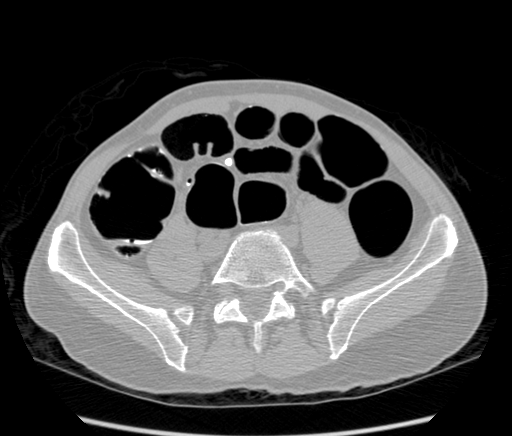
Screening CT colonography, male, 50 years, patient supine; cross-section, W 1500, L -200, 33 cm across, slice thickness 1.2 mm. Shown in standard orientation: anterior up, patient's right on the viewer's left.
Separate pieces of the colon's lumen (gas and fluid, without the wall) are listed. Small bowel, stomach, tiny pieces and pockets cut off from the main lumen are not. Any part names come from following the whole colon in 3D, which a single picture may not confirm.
Pixels: a box is [left, top, right, bottom], an outline [x, y, x, y, ...], a point [x, y].
The slice lies about 3 cm below the iliac crests. Colon lumen: 5 pieces.
| Part | Side | Place | Width | Content |
| --- | --- | --- | --- | --- |
| ascending colon near the cecum | on the patient's right | [90, 151, 174, 244] | 3.7 cm | a little fluid, tagged (840 HU), up to 4 mm deep, fluid at [135, 239, 151, 244] |
| sigmoid colon | on the patient's right | [186, 164, 236, 227] | 3.0 cm | gas-filled, no fluid |
| sigmoid colon | near the midline | [239, 181, 285, 222] | 2.6 cm | gas-filled, no fluid |
| sigmoid colon | on the patient's left | [318, 116, 387, 186] | 3.5 cm | gas only |
| sigmoid-descending junction | on the patient's left | [349, 181, 411, 256] | 4.0 cm | gas only |